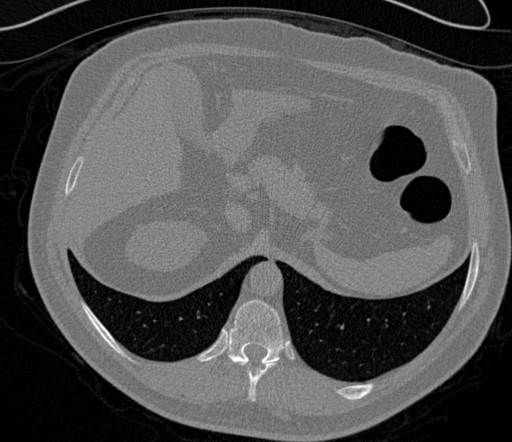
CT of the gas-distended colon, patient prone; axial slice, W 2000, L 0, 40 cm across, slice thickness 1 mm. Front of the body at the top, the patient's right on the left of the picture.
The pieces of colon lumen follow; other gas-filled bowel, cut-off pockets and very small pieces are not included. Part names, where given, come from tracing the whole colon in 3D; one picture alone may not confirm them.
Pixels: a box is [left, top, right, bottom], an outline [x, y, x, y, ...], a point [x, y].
Height: about 18 cm above the iliac crests. Colon lumen: 2 pieces.
Transverse colon, on the patient's left, at [370, 126, 425, 180]: 3.3 cm wide, filled with gas. Descending colon, on the patient's left, at [400, 176, 450, 222]: 3.4 cm wide, gas only.